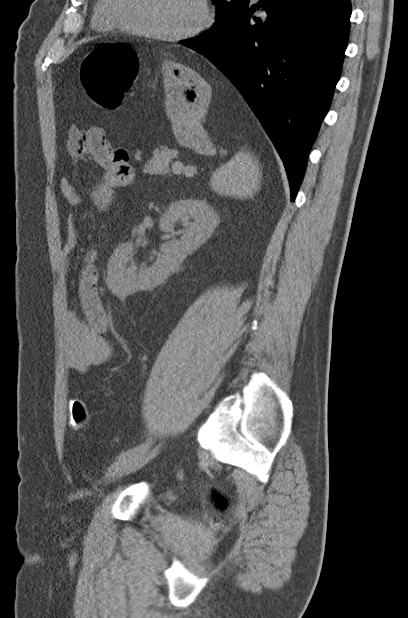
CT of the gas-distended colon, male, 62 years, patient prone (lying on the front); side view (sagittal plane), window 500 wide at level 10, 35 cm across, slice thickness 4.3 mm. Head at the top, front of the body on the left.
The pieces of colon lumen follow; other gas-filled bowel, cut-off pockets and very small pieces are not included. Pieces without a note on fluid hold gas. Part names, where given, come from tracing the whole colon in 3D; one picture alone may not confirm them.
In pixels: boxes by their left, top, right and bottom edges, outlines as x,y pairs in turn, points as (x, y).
The plane lies 6 cm left of the midline. Colon lumen: 2 pieces.
1. Colon: (l=74, t=402, r=81, b=419); 0.6 cm wide; gas-filled; some tagged residue lies along the wall.
2. Colon: (l=81, t=44, r=137, b=107); 3.8 cm wide.